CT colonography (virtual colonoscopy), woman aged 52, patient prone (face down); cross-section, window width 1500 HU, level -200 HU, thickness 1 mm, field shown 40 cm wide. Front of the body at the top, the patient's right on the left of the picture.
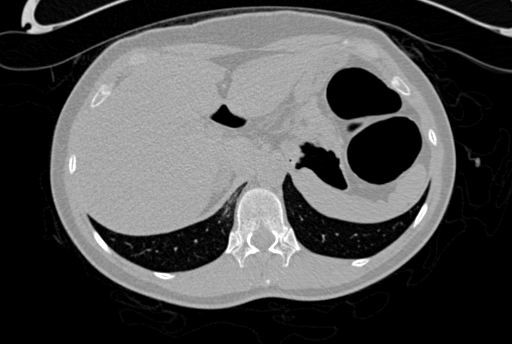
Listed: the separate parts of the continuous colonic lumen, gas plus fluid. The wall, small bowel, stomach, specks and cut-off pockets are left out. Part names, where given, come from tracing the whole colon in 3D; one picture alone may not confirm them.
Positions are pixels; a box gives two corners and an outline is an SVG path.
Height: about 16 cm above the iliac crests. Colon lumen: 2 pieces.
1. Splenic flexure, on the patient's left: x1=327 y1=68 x2=400 y2=118; 3.8 cm wide; gas-filled; some tagged residue lies along the wall.
2. Descending colon near the splenic flexure, on the patient's left: x1=348 y1=117 x2=421 y2=183; 4.5 cm wide; gas-filled, no fluid.